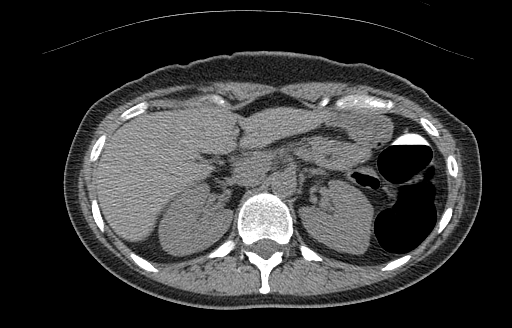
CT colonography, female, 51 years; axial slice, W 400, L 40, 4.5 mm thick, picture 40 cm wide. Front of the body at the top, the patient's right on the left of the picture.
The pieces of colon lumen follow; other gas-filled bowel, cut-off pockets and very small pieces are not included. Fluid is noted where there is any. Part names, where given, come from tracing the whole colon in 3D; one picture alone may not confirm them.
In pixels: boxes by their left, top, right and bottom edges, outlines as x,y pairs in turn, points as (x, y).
Position: prone (lying on the front), as the fluid layers on the front side.
Level: about 15 cm above the iliac crests. 2 separate pieces of colon lumen.
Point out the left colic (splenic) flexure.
Descending colon running into the left colic (splenic) flexure, on the patient's left, outline (419,186,428,187,429,190,429,199,435,215,432,227,408,250,401,252,399,249,385,248,376,234,377,218,386,210,389,210,393,217,398,216,396,206,401,201,405,189), 2.8 cm wide; on the patient's left, (l=378, t=134, r=431, b=181), 2.8 cm wide, 20% of it is fluid, tagged bright, near 350 HU, up to 10 mm deep, fluid at (l=392, t=134, r=428, b=146).